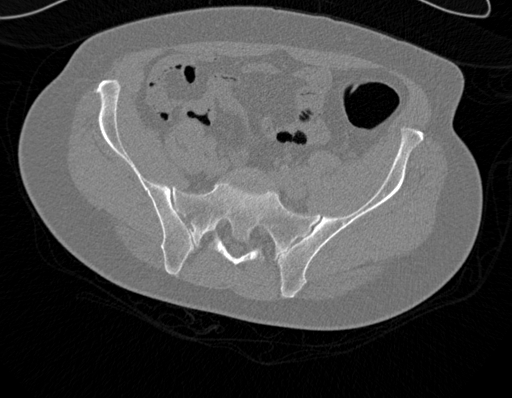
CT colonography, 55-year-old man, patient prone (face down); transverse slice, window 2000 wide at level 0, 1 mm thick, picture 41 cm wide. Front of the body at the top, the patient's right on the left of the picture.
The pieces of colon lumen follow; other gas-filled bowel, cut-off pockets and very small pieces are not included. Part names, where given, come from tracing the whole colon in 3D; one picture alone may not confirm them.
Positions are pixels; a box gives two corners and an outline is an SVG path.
Level: about 6 cm below the iliac crests. One piece of colon lumen.
1. Sigmoid colon, on the patient's left: x1=344 y1=83 x2=398 y2=128; 3.2 cm wide; gas only.